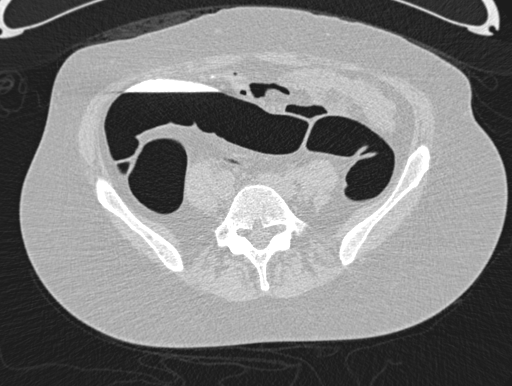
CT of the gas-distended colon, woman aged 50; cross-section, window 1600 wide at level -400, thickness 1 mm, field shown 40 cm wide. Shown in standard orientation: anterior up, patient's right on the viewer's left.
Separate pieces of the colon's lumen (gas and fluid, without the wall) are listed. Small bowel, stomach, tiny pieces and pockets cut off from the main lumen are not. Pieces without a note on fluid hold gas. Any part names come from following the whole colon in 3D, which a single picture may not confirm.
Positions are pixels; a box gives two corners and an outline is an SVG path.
Patient prone (face down): fluid settles along the front wall.
Height: about 2 cm below the top of the iliac crests. Colon lumen: 3 pieces.
1. Sigmoid colon, on the patient's right: outline M148 79L206 85L268 114L304 121L307 127L295 150L270 153L205 131L195 121L188 125L168 121L137 133L133 153L115 159L105 129L108 112L128 88Z; 3.7 cm wide; fluid fills about 10%, contrast-tagged, about 690 HU, up to 12 mm deep, fluid at x1=126 y1=79 x2=218 y2=93.
2. Sigmoid colon, on the patient's right: x1=129 y1=139 x2=186 y2=213; 4.1 cm wide.
3. Junction of the sigmoid and descending colon, on the patient's left: outline M329 116L363 125L392 151L390 177L376 195L353 199L345 193L350 169L358 161L378 153L375 150L362 153L369 147L368 144H363L351 155L307 147L315 123Z; 3.0 cm wide.
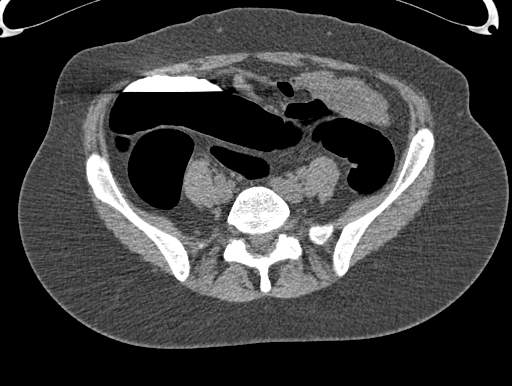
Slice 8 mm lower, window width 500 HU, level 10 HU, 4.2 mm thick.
The open lumen of the colon shows in 3 places.
1. Sigmoid colon, on the patient's right: outline M149 75L205 79L218 86L221 93L250 102L280 119L283 132L288 124L295 137L285 145L277 143L266 150L181 123L160 122L128 133L114 129L111 115L118 98L129 84Z; 3.8 cm wide; 15% of it is fluid, contrast-tagged, about 740 HU, up to 16 mm deep, fluid at x1=125 y1=75 x2=221 y2=94.
2. Sigmoid colon, on the patient's right: x1=129 y1=131 x2=192 y2=206; 4.2 cm wide.
3. Junction of the sigmoid and descending colon, on the patient's left: outline M340 119L378 132L390 145L391 167L384 181L374 189L362 191L353 187L349 176L352 169L359 168L360 162L350 159L349 155H340L324 144L325 131L330 124Z; 2.8 cm wide.
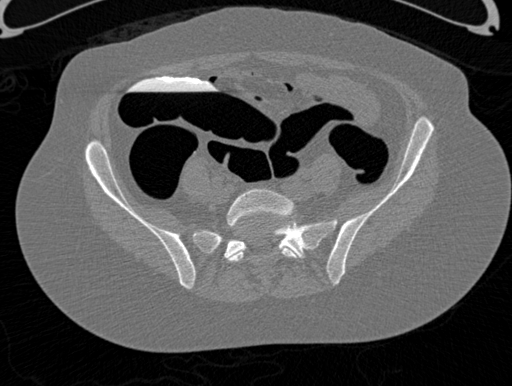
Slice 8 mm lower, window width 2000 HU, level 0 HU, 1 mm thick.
The open lumen of the colon shows in 3 places.
1. Sigmoid colon, on the patient's right: outline M155 77L205 80L218 93L243 101L270 120L274 134L257 141L243 136L229 138L205 130L180 114L165 120L153 116L151 122L140 126L127 124L119 113L122 98L134 84Z; 3.4 cm wide; 20% of it is fluid, contrast-tagged, about 760 HU, up to 13 mm deep, fluid at x1=128 y1=77 x2=217 y2=93.
2. Sigmoid colon, on the patient's right: x1=130 y1=125 x2=197 y2=198; 4.2 cm wide.
3. Junction of the sigmoid and descending colon, on the patient's left: outline M345 124L357 127L371 137L380 139L385 145L386 162L377 178L371 182L358 180L357 175L364 174L365 170L350 166L329 140L332 130Z; 2.7 cm wide.